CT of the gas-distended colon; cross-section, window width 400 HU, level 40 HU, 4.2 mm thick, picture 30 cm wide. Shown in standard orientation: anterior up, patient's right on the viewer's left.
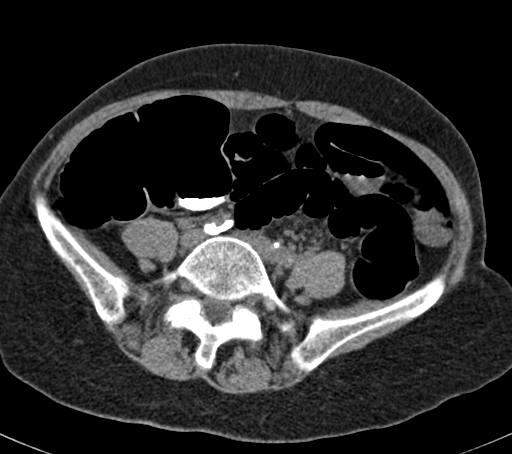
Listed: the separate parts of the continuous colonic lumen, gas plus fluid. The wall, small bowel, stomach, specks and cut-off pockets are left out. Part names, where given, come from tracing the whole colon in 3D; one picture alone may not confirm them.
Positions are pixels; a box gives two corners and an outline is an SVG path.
Position: supine (lying on the back), as the fluid layers on the back side.
The slice lies about 1 cm below the iliac crests. The open lumen of the colon shows in 2 places.
1. Cecum near the ascending colon, on the patient's right: x1=62 y1=97 x2=229 y2=224; 4.8 cm wide; under 5% fluid, tagged (850 HU), up to 11 mm deep, fluid at x1=181 y1=191 x2=226 y2=209.
2. Sigmoid-descending junction, on the patient's left: x1=355 y1=227 x2=415 y2=296; 2.4 cm wide; gas only.